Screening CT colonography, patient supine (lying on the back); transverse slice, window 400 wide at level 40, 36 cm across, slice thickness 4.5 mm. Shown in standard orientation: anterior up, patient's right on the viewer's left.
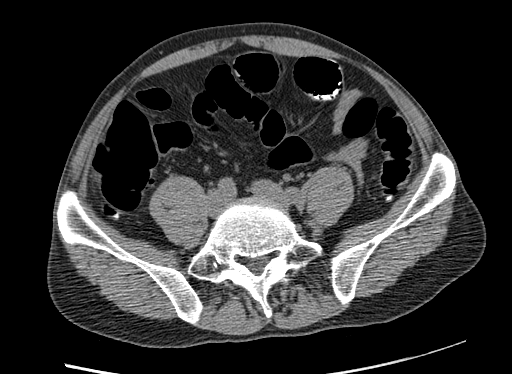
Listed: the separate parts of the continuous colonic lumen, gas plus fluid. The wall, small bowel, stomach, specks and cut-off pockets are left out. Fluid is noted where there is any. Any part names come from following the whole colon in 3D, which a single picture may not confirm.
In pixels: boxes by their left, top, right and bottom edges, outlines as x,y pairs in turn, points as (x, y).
Level: about 3 cm below the top of the iliac crests. Colon lumen: 5 pieces.
1. Cecum near the ascending colon, on the patient's right: outline (122,102,127,102,146,120,149,140,156,155,154,164,143,172,147,178,142,186,111,185,128,194,138,195,136,204,129,209,119,207,107,198,104,192,105,174,94,166,98,148,107,157,111,156,113,148,109,132); 2.9 cm wide.
2. Sigmoid colon, near the midline: (l=236, t=54, r=277, b=89); 2.0 cm wide.
3. Sigmoid colon, on the patient's left: outline (307,58,307,61,312,64,317,63,324,66,330,62,336,65,335,69,339,74,340,79,336,81,336,86,329,92,320,93,314,89,312,85,310,87,311,90,309,90,311,82,308,80,305,85,302,85,297,80,297,75,294,72,296,65,300,59); 1.8 cm wide; gas, with bright residue at its wall.
4. Junction of the sigmoid and descending colon, on the patient's left: outline (396,119,400,119,404,124,404,133,409,139,409,143,404,147,404,150,408,153,403,156,395,155,397,153,390,148,384,149,384,144,388,143,391,139,387,136,379,135,379,130,383,125); 1.4 cm wide.
5. Junction of the sigmoid and descending colon, on the patient's left: (l=382, t=161, r=407, b=185); 1.4 cm wide.